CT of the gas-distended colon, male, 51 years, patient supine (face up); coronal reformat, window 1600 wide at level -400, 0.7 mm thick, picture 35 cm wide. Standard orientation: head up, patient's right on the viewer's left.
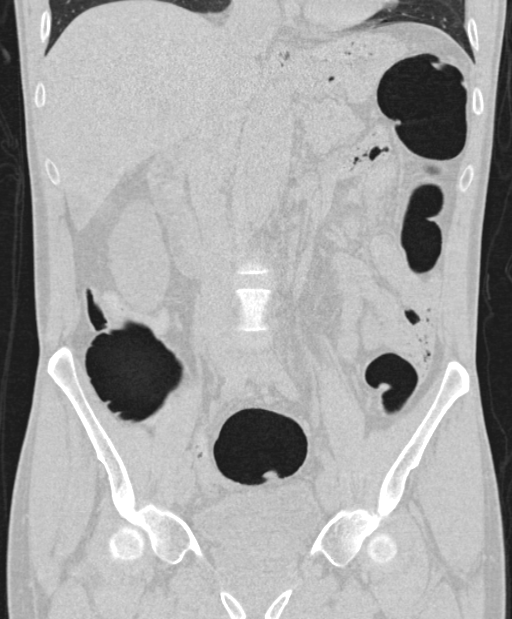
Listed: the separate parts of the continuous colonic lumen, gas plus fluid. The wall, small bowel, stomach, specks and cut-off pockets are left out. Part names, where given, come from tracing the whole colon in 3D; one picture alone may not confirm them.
Pixels: a box is [left, top, right, bottom], an outline [x, y, x, y, ...], a point [x, y].
Colon lumen: 5 pieces.
| Part | Side | Place | Width | Content |
| --- | --- | --- | --- | --- |
| cecum | on the patient's right | [86, 324, 180, 419] | 5.2 cm | filled with gas |
| sigmoid colon near the rectum | near the midline | [214, 409, 306, 484] | 4.4 cm | no fluid |
| junction of the sigmoid and descending colon | on the patient's left | outline [386, 354, 393, 354, 403, 359, 411, 366, 416, 375, 416, 382, 410, 394, 397, 409, 393, 410, 388, 410, 383, 402, 383, 395, 392, 388, 391, 384, 380, 382, 376, 387, 373, 387, 366, 380, 368, 366, 375, 359] | 2.0 cm | gas-filled, no fluid |
| descending colon running into the splenic flexure | on the patient's left | [378, 54, 465, 159] | 4.7 cm | gas-filled, no fluid |
| descending colon | on the patient's left | [402, 186, 442, 272] | 2.6 cm | gas only |